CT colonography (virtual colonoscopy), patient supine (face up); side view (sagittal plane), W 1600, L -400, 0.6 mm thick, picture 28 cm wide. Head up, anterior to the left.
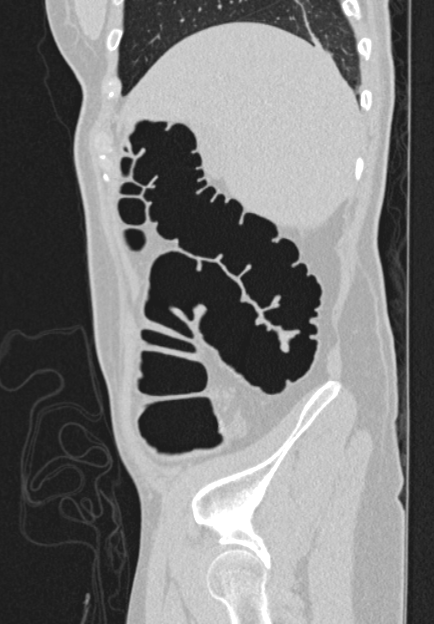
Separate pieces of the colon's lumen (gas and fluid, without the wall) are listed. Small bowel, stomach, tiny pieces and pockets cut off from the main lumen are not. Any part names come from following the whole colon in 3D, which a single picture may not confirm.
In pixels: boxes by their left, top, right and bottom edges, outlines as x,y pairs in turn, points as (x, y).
The plane lies 9 cm right of the midline. The open lumen of the colon shows in 8 places.
1. Loop of colon: (l=119, t=198, r=144, b=224); 1.5 cm wide; filled with gas.
2. Loop of colon: (l=121, t=158, r=131, b=175); 0.6 cm wide; filled with gas.
3. Loop of colon: (l=121, t=183, r=141, b=193); 0.7 cm wide; gas-filled, no fluid.
4. Loop of colon: (l=125, t=229, r=144, b=249); 1.1 cm wide; gas-filled, no fluid.
5. Loop of colon: outline (143,121,165,122,164,131,178,123,188,128,195,139,190,152,200,158,194,168,202,171,196,181,205,181,194,193,212,187,210,203,219,194,225,204,234,199,241,206,239,225,247,213,268,220,276,230,270,241,293,243,298,254,290,266,305,265,306,276,319,285,316,315,308,319,316,330,308,335,316,343,312,360,276,393,251,384,204,339,200,323,208,309,203,303,193,306,192,319,168,306,192,337,145,313,153,264,176,252,194,259,196,272,202,262,216,263,238,285,239,302,252,306,254,324,274,331,285,354,301,332,265,317,265,311,279,307,280,294,261,307,246,292,241,277,250,263,232,273,221,252,200,256,181,247,177,237,158,232,150,216,153,202,144,196,156,187,158,174,145,185,134,178,146,148,134,153,130,136); 3.5 cm wide; filled with gas.
6. Loop of colon: (l=139, t=351, r=206, b=395); 2.5 cm wide; gas only.
7. Loop of colon: (l=139, t=397, r=221, b=452); 3.4 cm wide; no fluid.
8. Loop of colon: outline (143,330,154,331,155,333,169,336,173,339,185,341,186,343,192,345,194,350,182,350,171,348,170,346,150,343,142,337); 0.8 cm wide; no fluid.